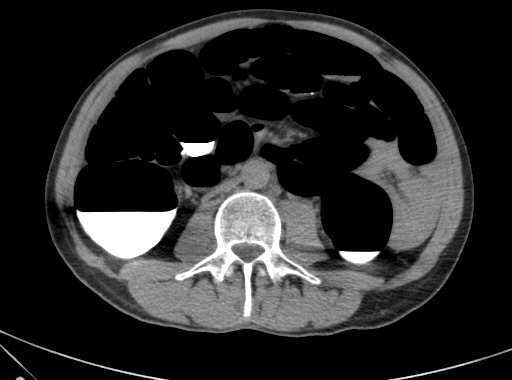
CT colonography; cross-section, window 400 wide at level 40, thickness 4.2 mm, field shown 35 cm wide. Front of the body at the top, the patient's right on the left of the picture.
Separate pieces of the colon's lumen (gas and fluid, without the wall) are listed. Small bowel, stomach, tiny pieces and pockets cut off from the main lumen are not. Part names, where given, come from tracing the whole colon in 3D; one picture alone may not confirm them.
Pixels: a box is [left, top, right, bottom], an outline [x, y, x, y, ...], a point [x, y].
The fluid lies against the posterior wall of the bowel, so the patient is supine.
Level: about 4 cm above the iliac crests. Colon lumen: 3 pieces.
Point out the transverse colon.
On the patient's right, outline [178, 51, 195, 60, 201, 78, 198, 101, 218, 125, 209, 152, 188, 155, 182, 140, 171, 131, 169, 135, 179, 147, 175, 161, 161, 162, 156, 148, 151, 150, 150, 157, 136, 153, 91, 161, 87, 151, 95, 128, 112, 140, 116, 138, 99, 122, 118, 98, 122, 86, 142, 70, 146, 87, 156, 95, 148, 67, 158, 58], 4.1 cm wide, about 5% fluid, tagged bright, near 840 HU, up to 12 mm deep, fluid at [182, 140, 213, 156].
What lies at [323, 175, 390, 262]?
Descending colon, 4.1 cm wide, about 10% fluid, contrast-tagged, about 720 HU, up to 10 mm deep, fluid at [340, 248, 378, 262].
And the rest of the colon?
Ascending colon near the hepatic flexure, on the patient's right, [76, 162, 175, 257], 5.5 cm wide, 50% of it is fluid, tagged bright, near 760 HU, up to 35 mm deep, fluid at [77, 207, 174, 257].